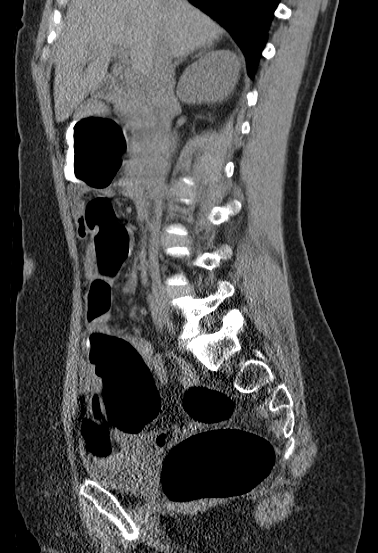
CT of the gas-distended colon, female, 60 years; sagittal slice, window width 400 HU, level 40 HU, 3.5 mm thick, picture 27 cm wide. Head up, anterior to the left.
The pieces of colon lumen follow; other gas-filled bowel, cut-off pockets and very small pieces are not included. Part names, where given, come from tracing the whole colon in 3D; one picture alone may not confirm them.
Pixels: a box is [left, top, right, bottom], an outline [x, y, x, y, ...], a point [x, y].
The fluid lies against the front wall of the bowel, so the patient is prone (face down).
The plane lies 3 cm right of the midline. 7 separate pieces of colon lumen.
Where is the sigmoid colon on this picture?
Outline [86, 421, 89, 421, 92, 424, 94, 424, 95, 427, 101, 431, 105, 436, 107, 441, 106, 445, 108, 446, 107, 451, 105, 453, 96, 453, 92, 451, 89, 447, 83, 433, 83, 428, 85, 427, 84, 423], 1.4 cm wide, gas only; outline [100, 198, 108, 201, 113, 219, 125, 231, 127, 237, 127, 252, 112, 273, 103, 271, 96, 249, 95, 238, 100, 232, 101, 226, 98, 222, 94, 222, 91, 227, 87, 220, 88, 206], 2.2 cm wide, gas-filled, no fluid; [89, 281, 109, 320], 1.4 cm wide, gas-filled, no fluid.
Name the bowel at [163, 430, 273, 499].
Rectum, 4.5 cm wide, no fluid.
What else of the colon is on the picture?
Transverse colon near the hepatic flexure, [65, 119, 124, 186], 3.7 cm wide, fluid fills about 15%, contrast-tagged, about 600 HU, fluid at [65, 121, 81, 180].
Cecum, outline [93, 337, 124, 341, 149, 373, 158, 397, 158, 409, 150, 419, 141, 420, 136, 431, 120, 427, 107, 410, 107, 385, 96, 371, 98, 363, 91, 357], 3.5 cm wide, no fluid.
Upper rectum or lowest sigmoid colon, [186, 389, 229, 421], 1.9 cm wide, gas only.